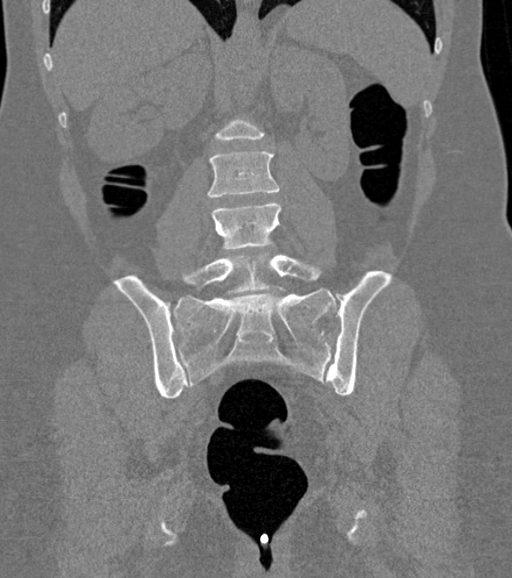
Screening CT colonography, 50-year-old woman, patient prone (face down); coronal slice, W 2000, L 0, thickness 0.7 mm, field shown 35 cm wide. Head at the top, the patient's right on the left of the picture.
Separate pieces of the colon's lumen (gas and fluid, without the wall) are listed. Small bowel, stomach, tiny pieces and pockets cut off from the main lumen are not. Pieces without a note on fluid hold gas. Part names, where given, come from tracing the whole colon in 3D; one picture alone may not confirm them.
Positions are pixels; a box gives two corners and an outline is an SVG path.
4 separate pieces of colon lumen.
| Part | Side | Place | Width | Content |
| --- | --- | --- | --- | --- |
| ascending colon near the hepatic flexure | on the patient's right | x1=103 y1=185 x2=145 y2=215 | 1.5 cm | gas |
| ascending colon near the hepatic flexure | on the patient's right | outline M134 165H138L143 169V185L129 184L124 182H117L116 180L106 179L107 177L133 179V176L126 175L125 173L110 172L119 169L120 167Z | 0.9 cm | gas |
| rectum near the sigmoid colon | near the midline | outline M244 380L269 385L280 395L286 409L284 420L275 417L264 427L266 435L277 440L278 446H254L252 450L257 455L292 459L307 483L270 541L265 532L259 536L260 546L270 551L266 569L260 560L259 544L230 517L223 499L230 485L214 480L207 457L215 430L235 428L220 419L219 407L229 388Z | 4.7 cm | gas, with bright residue at its wall |
| descending colon near the splenic flexure | on the patient's left | x1=350 y1=85 x2=405 y2=204 | 3.4 cm | gas |